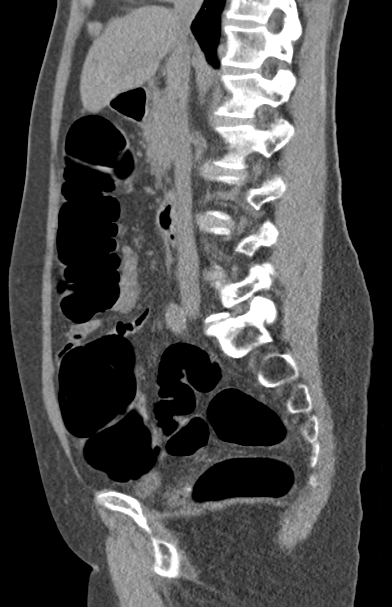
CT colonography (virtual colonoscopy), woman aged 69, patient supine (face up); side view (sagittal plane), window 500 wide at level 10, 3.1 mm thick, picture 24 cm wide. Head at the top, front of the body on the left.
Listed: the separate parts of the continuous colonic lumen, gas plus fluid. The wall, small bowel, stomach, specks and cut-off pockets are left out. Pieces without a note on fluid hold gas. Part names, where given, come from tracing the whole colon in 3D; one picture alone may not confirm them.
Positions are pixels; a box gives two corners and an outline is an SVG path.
The plane lies 2 cm right of the midline. 8 separate pieces of colon lumen.
| Part | Place | Width |
| --- | --- | --- |
| transverse colon | x1=58 y1=169 x2=118 y2=322 | 3.2 cm |
| upper cecum or lowest ascending colon | x1=60 y1=337 x2=134 y2=436 | 3.3 cm |
| transverse colon | x1=67 y1=117 x2=124 y2=164 | 2.7 cm |
| cecum | outline M131 414L138 417L146 430L149 450L153 453L154 460L137 477L118 479L112 477L108 470L93 464L86 451L93 438L121 423Z | 3.2 cm |
| sigmoid colon | outline M177 344H187L204 352L207 363L216 366L218 377L208 390H199L190 381L188 369H179L181 375L177 381L190 389L193 405L186 413L171 414L169 418L174 424L170 431H166L165 426L160 424L156 407L158 403L172 402L176 397L161 395L163 387L159 382L160 366L168 348Z | 1.6 cm |
| sigmoid colon | outline M194 420H200L206 426L207 434L205 442L202 445L197 446L189 454H173L170 452L167 447L168 443L183 429L187 428Z | 1.4 cm |
| rectum | x1=195 y1=460 x2=290 y2=498 | 2.2 cm |
| rectosigmoid region | x1=209 y1=389 x2=283 y2=443 | 3.0 cm |